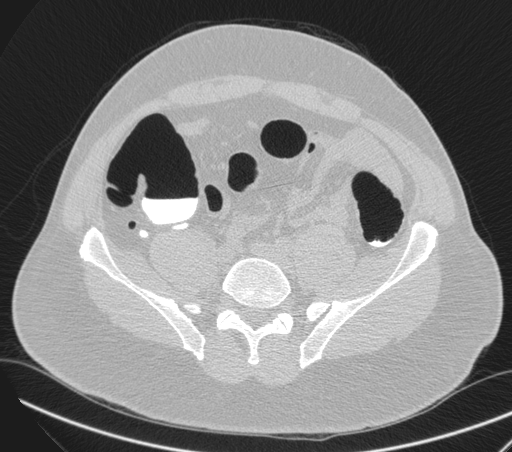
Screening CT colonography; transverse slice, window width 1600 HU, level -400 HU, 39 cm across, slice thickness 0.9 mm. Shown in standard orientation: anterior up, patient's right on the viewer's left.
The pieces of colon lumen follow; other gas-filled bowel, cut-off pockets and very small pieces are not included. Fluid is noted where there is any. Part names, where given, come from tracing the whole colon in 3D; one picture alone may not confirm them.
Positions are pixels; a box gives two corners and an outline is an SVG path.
Position: supine (face up), as the fluid layers on the posterior side.
The slice lies about 4 cm below the iliac crests. 4 separate pieces of colon lumen.
Cecum, on the patient's right, at x1=107 y1=114 x2=197 y2=223: 4.2 cm wide, about 20% fluid, tagged bright, near 810 HU, up to 22 mm deep, fluid at x1=143 y1=196 x2=196 y2=223. Sigmoid colon, near the midline, at x1=228 y1=153 x2=254 y2=190: 1.8 cm wide. Sigmoid colon, near the midline, at x1=261 y1=121 x2=305 y2=157: 2.7 cm wide. Sigmoid-descending junction, on the patient's left, at outline M363 172L374 176L389 190L392 197L398 201L402 212L400 223L395 228L397 230L394 238L381 247L373 245L366 239L360 218L359 202L353 191L354 178Z: 3.1 cm wide, fluid fills about 5%, contrast-tagged, about 380 HU, fluid at x1=369 y1=234 x2=395 y2=247.